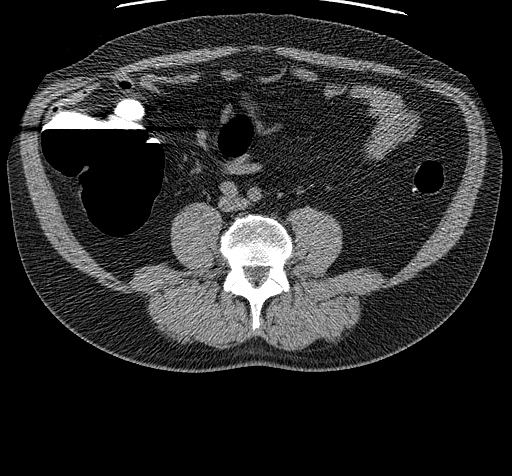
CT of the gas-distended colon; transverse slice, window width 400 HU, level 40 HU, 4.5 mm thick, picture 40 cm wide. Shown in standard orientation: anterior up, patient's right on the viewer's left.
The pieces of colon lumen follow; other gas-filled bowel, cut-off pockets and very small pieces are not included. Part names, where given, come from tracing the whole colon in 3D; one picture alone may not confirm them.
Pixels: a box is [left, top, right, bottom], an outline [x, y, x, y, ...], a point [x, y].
Patient prone (lying on the front): fluid settles along the front wall.
Height: about 3 cm above the iliac crests. Colon lumen: 3 pieces.
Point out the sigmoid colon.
Near the midline, [220, 119, 250, 155], 2.1 cm wide, filled with gas.
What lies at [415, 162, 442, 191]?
Descending colon, 1.9 cm wide, filled with gas.
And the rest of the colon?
Ascending colon near the cecum, on the patient's right, outline [62, 113, 103, 123, 134, 123, 147, 135, 144, 144, 151, 139, 158, 141, 162, 149, 160, 184, 148, 215, 134, 230, 108, 233, 91, 220, 83, 199, 86, 182, 80, 177, 90, 170, 90, 162, 85, 162, 76, 173, 67, 174, 48, 160, 42, 142, 43, 128], 5.5 cm wide, 10% of it is fluid, tagged bright, near 810 HU, up to 16 mm deep, fluid at [43, 113, 141, 132] and [149, 139, 158, 144].